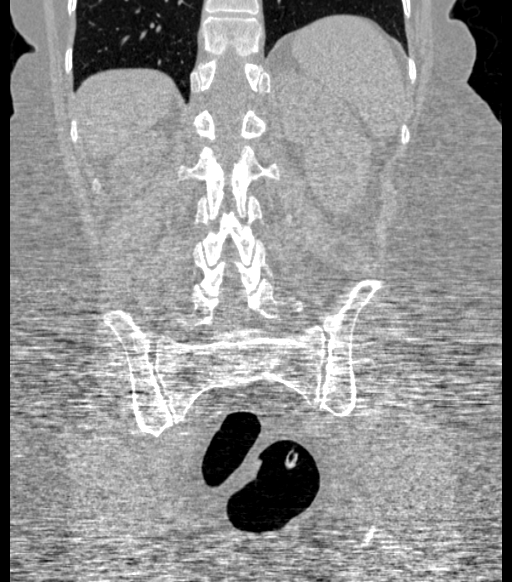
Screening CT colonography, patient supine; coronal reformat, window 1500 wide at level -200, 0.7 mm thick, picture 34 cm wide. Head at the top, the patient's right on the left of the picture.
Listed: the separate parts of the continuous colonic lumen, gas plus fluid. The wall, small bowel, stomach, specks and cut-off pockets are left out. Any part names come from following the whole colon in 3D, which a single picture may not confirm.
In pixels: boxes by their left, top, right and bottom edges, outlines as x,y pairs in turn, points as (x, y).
Colon lumen: 2 pieces.
Upper rectum or lowest sigmoid colon, near the midline, at outline (236,412,252,413,260,426,259,432,238,466,222,482,208,484,202,471,204,457,227,416): 2.4 cm wide, gas only. Rectum, near the midline, at outline (287,440,301,446,314,462,318,488,313,499,302,511,285,518,286,522,279,528,261,531,237,528,227,511,230,498,258,479,263,462,261,453,277,441): 4.0 cm wide, no fluid.